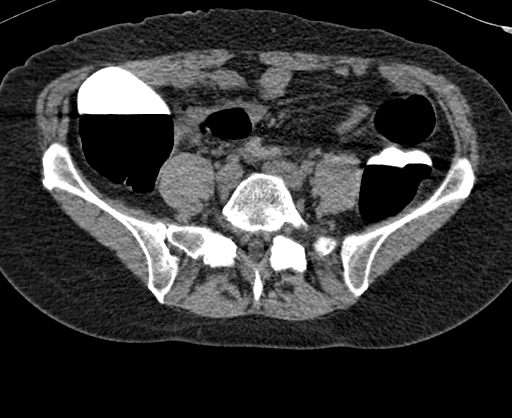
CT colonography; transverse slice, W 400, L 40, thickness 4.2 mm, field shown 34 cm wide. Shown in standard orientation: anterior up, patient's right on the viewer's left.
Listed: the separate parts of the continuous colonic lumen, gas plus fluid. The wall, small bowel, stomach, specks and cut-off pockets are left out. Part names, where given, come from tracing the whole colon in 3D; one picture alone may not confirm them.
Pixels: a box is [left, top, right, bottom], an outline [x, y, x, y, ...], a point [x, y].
Patient prone: fluid settles along the front wall.
Height: about 3 cm below the iliac crests. 3 separate pieces of colon lumen.
Colonic loop, on the patient's right, at [79, 67, 171, 189]: 5.8 cm wide, fluid fills about 40%, tagged bright, near 750 HU, up to 33 mm deep, fluid at [79, 67, 168, 116]. Colonic loop, on the patient's left, at outline [391, 148, 402, 153, 421, 152, 428, 157, 430, 163, 427, 168, 416, 168, 411, 164, 398, 168, 414, 180, 413, 195, 399, 209, 370, 217, 364, 213, 360, 204, 364, 173, 371, 159]: 3.1 cm wide, fluid fills about 30%, contrast-tagged, about 690 HU, up to 16 mm deep, fluid at [367, 148, 430, 171]. Colonic loop, on the patient's left, at [378, 97, 433, 141]: 2.6 cm wide, no fluid.